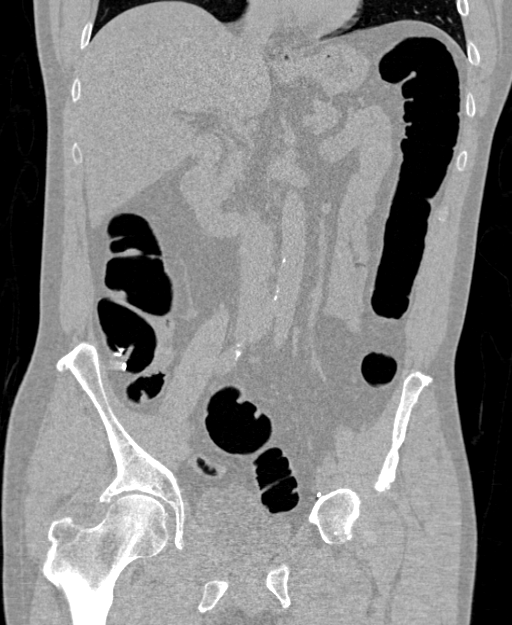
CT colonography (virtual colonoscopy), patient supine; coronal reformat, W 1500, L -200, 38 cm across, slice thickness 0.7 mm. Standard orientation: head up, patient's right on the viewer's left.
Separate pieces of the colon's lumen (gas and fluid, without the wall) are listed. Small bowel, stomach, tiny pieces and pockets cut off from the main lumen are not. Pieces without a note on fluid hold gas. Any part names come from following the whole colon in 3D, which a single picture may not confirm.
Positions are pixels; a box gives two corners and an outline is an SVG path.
The open lumen of the colon shows in 6 places.
1. Cecum, on the patient's right: outline M103 298L132 311L152 329L155 342L153 356L140 371L133 372L126 369V362L135 347L132 343L127 347L115 344L116 350L108 344V337L102 328L98 311V304Z; 2.6 cm wide; gas, with bright residue at its wall.
2. Ascending colon near the cecum, on the patient's right: outline M122 214L143 219L160 251V254L145 255L151 260H160L170 283L169 308L161 315L130 303L125 290L106 285L109 261L135 259L143 254L136 247L121 251L111 249L113 241L125 236H112L108 227Z; 3.2 cm wide.
3. Sigmoid colon, near the midline: x1=206 y1=388 x2=270 y2=453; 3.4 cm wide.
4. Sigmoid colon, near the midline: x1=255 y1=448 x2=297 y2=512; 2.1 cm wide.
5. Junction of the sigmoid and descending colon, on the patient's left: x1=362 y1=352 x2=396 y2=384; 2.2 cm wide.
6. Descending colon running into the splenic flexure, on the patient's left: outline M409 38L435 39L451 56L458 80V128L445 174L434 194L425 198L429 211L421 258L406 295L407 306L395 318L377 314L372 296L386 223L404 161L401 142L408 138L406 127L412 124L403 116L405 102L414 98L404 97L402 86L415 78L417 72L411 70L401 80L390 82L382 78L379 66L387 53Z; 3.5 cm wide.